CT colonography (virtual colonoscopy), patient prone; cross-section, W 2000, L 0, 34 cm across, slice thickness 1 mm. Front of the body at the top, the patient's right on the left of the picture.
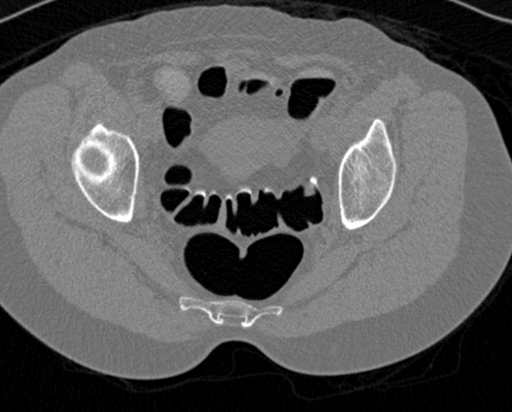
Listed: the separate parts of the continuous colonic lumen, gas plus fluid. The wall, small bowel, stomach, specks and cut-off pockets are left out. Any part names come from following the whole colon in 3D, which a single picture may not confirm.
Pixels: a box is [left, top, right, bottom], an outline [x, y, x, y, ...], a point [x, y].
Level: about 12 cm below the top of the iliac crests. 5 separate pieces of colon lumen.
1. Sigmoid colon, on the patient's right: [161, 190, 188, 210]; 1.2 cm wide; filled with gas.
2. Sigmoid colon, on the patient's right: [166, 166, 190, 183]; 1.1 cm wide; no fluid.
3. Sigmoid colon, on the patient's right: outline [214, 195, 220, 200, 215, 221, 206, 221, 202, 223, 199, 220, 194, 224, 185, 224, 178, 222, 175, 219, 179, 212, 196, 196, 202, 197, 201, 208, 204, 209, 207, 206, 210, 197]; 1.3 cm wide; gas-filled; some tagged residue lies along the wall.
4. Rectum near the sigmoid colon, near the midline: [185, 234, 302, 299]; 3.3 cm wide; filled with gas.
5. Sigmoid colon, near the midline: outline [299, 187, 302, 188, 304, 197, 313, 197, 318, 192, 321, 200, 321, 219, 318, 222, 306, 219, 307, 226, 296, 230, 277, 211, 277, 225, 266, 231, 247, 235, 238, 226, 232, 231, 226, 225, 227, 201, 230, 201, 231, 212, 235, 216, 239, 194, 248, 194, 253, 206, 259, 199, 260, 191, 280, 200, 284, 192, 291, 193]; 2.0 cm wide; gas-filled; some tagged residue lies along the wall.
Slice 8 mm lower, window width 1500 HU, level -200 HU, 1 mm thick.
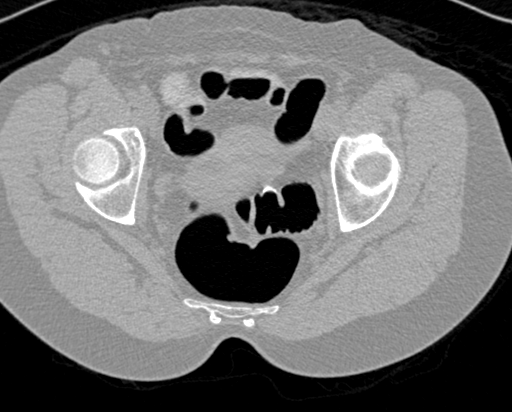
Colon lumen: 3 pieces.
1. Rectum near the sigmoid colon, near the midline: [176, 215, 298, 302]; 3.8 cm wide; no fluid.
2. Sigmoid colon, near the midline: [236, 200, 249, 220]; 0.8 cm wide; no fluid.
3. Sigmoid colon, near the midline: [255, 184, 318, 233]; 2.1 cm wide; gas-filled; some tagged residue lies along the wall.
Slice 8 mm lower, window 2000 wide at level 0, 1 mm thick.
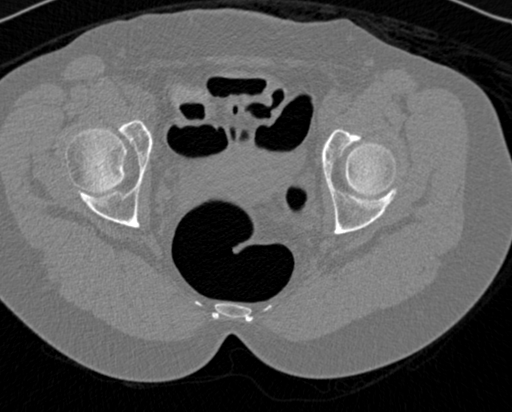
Colon lumen: 2 pieces.
1. Rectum near the sigmoid colon, near the midline: [172, 202, 293, 301]; 3.9 cm wide; gas only.
2. Sigmoid colon, on the patient's left: [287, 188, 305, 209]; 1.1 cm wide; filled with gas.